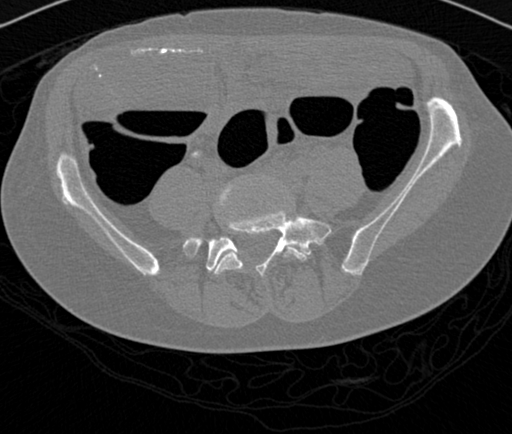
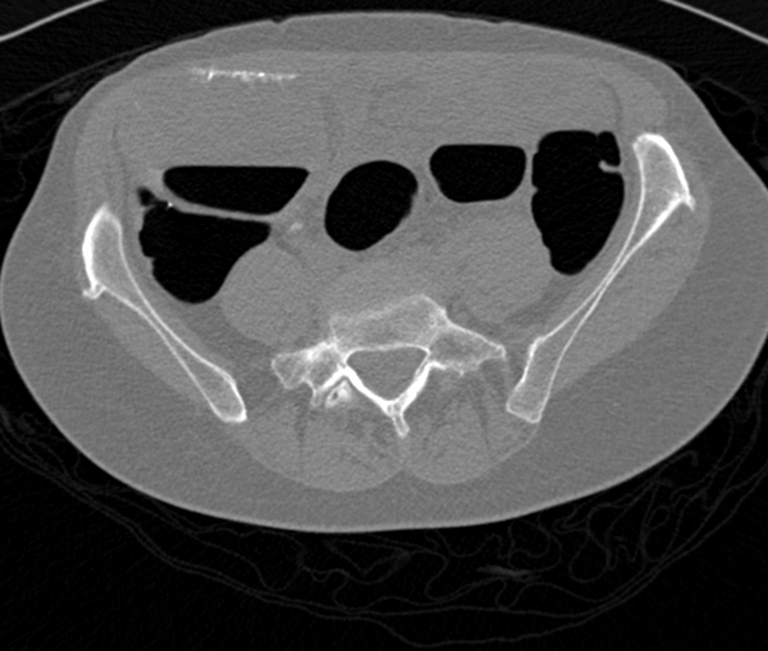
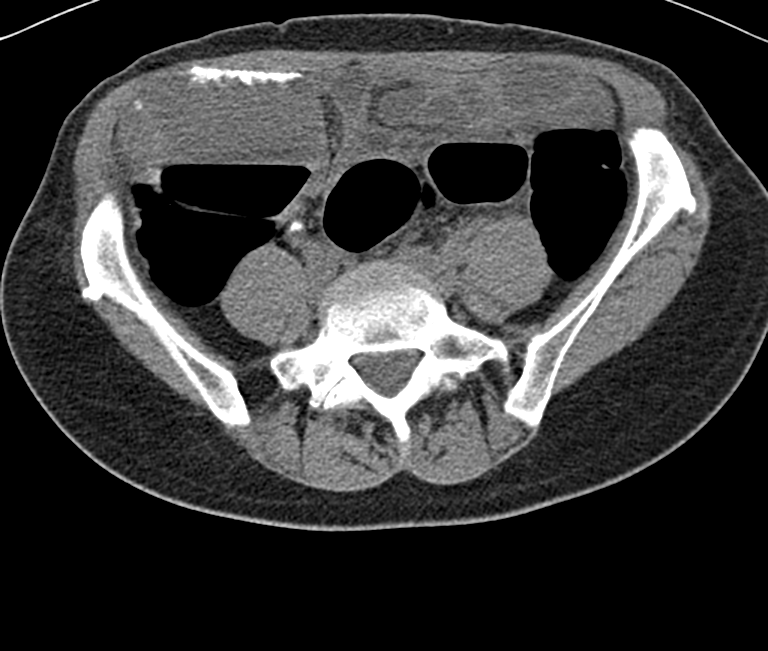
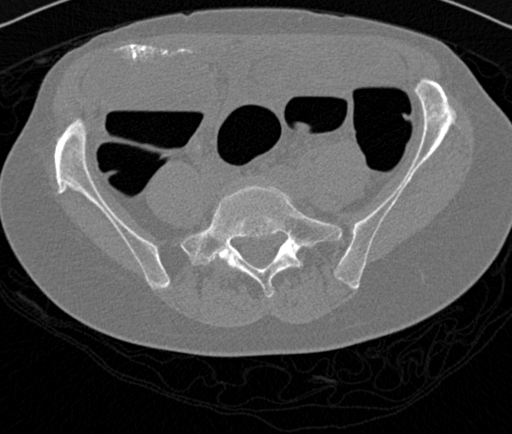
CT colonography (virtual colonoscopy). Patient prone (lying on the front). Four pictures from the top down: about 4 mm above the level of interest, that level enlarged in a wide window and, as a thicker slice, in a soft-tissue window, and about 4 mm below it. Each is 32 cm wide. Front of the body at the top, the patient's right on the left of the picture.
Level: about 3 cm below the iliac crests.
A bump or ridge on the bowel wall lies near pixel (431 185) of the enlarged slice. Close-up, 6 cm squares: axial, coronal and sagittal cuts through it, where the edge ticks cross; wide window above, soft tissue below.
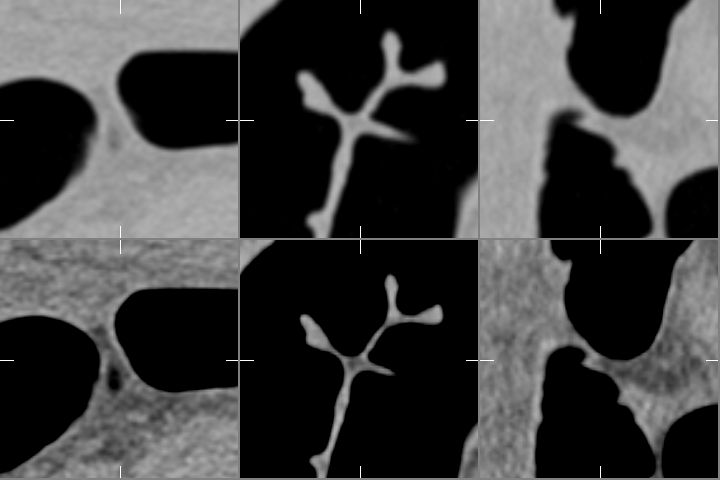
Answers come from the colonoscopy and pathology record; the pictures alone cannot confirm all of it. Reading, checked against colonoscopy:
No polyp was recorded on CT or at colonoscopy, so this is likely a fold or residue.